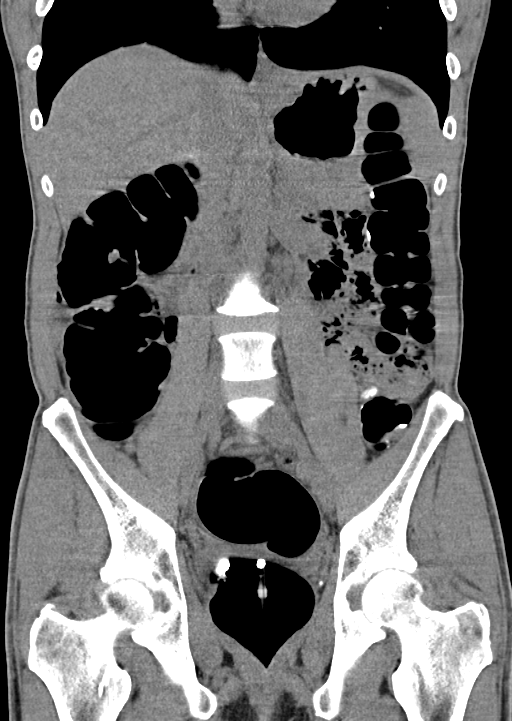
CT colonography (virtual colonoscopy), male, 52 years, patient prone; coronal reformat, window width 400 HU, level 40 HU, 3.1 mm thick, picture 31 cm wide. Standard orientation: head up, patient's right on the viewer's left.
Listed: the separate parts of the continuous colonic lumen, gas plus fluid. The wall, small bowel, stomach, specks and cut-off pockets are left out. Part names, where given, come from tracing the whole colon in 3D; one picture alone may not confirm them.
Positions are pixels; a box gives two corners and an outline is an SVG path.
15 separate pieces of colon lumen.
Right colic (hepatic) flexure running into the ascending colon, on the patient's right, at outline M164 167L180 169L194 197L192 212L181 216L184 226L174 256L159 269L145 270L137 247L132 249L133 261L122 255L116 244L106 252V265L117 263L131 269L132 281L122 283L117 291L88 296L87 301L73 305L59 278L72 224L80 222L99 228L101 222L88 210L108 194L123 196L139 221L150 224L151 219L137 208L129 190L132 181L148 176L173 201L157 175Z: 3.0 cm wide, gas only. Ascending colon near the cecum, on the patient's right, at x1=65 y1=291 x2=168 y2=418: 4.5 cm wide, gas-filled, no fluid. Upper cecum or lowest ascending colon, on the patient's right, at x1=98 y1=426 x2=128 y2=437: 0.7 cm wide, gas-filled, no fluid. Sigmoid colon near the rectum, near the midline, at x1=198 y1=462 x2=318 y2=553: 4.1 cm wide, filled with gas. Rectum, near the midline, at outline M231 562H255L256 586L247 588L253 589L258 601V646L265 658L272 646L268 642V598L272 587L267 584L266 565L296 576L311 593L309 616L278 645L267 664L214 620L211 604L221 585L233 575L227 574L233 571Z: 2.8 cm wide, gas-filled; some tagged residue lies along the wall. Descending colon near the left colic (splenic) flexure, on the patient's left, at x1=363 y1=153 x2=409 y2=180: 1.3 cm wide, no fluid. Sigmoid-descending junction, on the patient's left, at outline M377 399L388 400L395 409L401 405H405L409 409V418L407 421H396L392 427L388 429H374L371 436L367 437L364 431L365 422L363 420V409L366 404L373 403Z: 1.7 cm wide, gas only. Descending colon near the left colic (splenic) flexure, on the patient's left, at x1=366 y1=133 x2=399 y2=149: 1.0 cm wide, gas only. Descending colon, on the patient's left, at x1=368 y1=180 x2=428 y2=283: 2.3 cm wide, gas, with bright residue at its wall. Descending colon running into the left colic (splenic) flexure, on the patient's left, at x1=370 y1=104 x2=395 y2=128: 1.4 cm wide, gas only. Transverse colon, on the patient's left, at x1=378 y1=334 x2=398 y2=351: 1.0 cm wide, gas-filled, no fluid. Transverse colon, on the patient's left, at x1=383 y1=310 x2=405 y2=331: 1.1 cm wide, gas only. Descending colon, on the patient's left, at x1=385 y1=289 x2=428 y2=304: 0.9 cm wide, gas only. Transverse colon, on the patient's left, at x1=416 y1=330 x2=432 y2=341: 0.6 cm wide, gas-filled, no fluid. Transverse colon, on the patient's left, at x1=417 y1=316 x2=432 y2=326: 0.6 cm wide, filled with gas.